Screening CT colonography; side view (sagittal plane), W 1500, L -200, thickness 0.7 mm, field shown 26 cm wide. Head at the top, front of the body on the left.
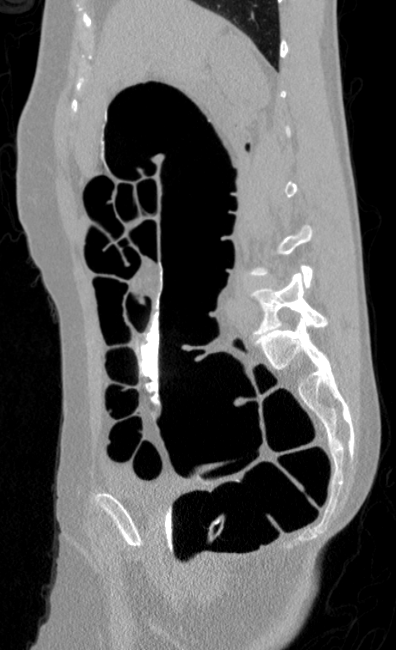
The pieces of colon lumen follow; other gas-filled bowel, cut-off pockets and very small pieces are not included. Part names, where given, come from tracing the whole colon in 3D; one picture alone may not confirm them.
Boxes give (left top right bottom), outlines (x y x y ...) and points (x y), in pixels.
The fluid lies against the anterior wall of the bowel, so the patient is prone (face down).
The plane lies 3 cm right of the midline. 5 separate pieces of colon lumen.
1. Colon: outline (149 81 173 87 195 105 235 170 229 194 236 208 227 211 234 215 231 232 219 237 232 243 233 262 224 269 226 283 215 308 207 312 218 332 205 344 183 343 180 349 203 351 193 358 196 363 226 353 241 365 255 395 238 395 232 404 257 403 261 443 246 465 211 477 204 475 236 460 199 463 186 475 178 473 157 423 163 403 156 410 146 386 152 378 140 370 164 286 166 156 157 152 149 158 155 166 151 175 136 167 135 180 118 177 101 158 101 126 110 104 128 87); 5.2 cm wide; about 5% fluid, tagged bright, near 1060 HU, fluid at (101 117 107 161), (156 294 160 308) and (140 311 166 410).
2. Colon: outline (262 462 273 464 304 494 317 511 314 519 287 532 266 513 266 519 278 533 267 544 261 542 254 550 245 552 204 547 187 558 177 557 166 538 166 506 173 506 187 493 211 493 226 482 241 484 246 473) (without the non-lumen island at outline (223 511 226 515 226 521 221 534 221 538 217 538 210 546 207 545 205 542 207 530 205 528 216 516)); 3.2 cm wide; 5% of it is fluid, tagged bright, near 630 HU, up to 7 mm deep, fluid at (165 506 174 551).
3. Colon: outline (258 365 262 365 276 379 275 383 272 386 265 389 262 393 260 392 254 372 255 367); 1.1 cm wide; filled with gas.
4. Colon: (263 389 313 450); 2.9 cm wide; gas-filled, no fluid.
5. Colon: outline (312 448 318 448 324 452 329 466 326 495 320 505 305 491 305 486 278 460 280 456); 2.4 cm wide; no fluid.